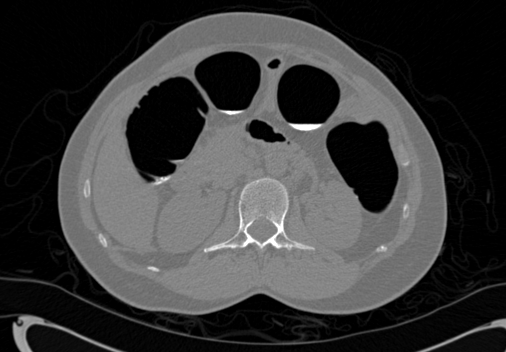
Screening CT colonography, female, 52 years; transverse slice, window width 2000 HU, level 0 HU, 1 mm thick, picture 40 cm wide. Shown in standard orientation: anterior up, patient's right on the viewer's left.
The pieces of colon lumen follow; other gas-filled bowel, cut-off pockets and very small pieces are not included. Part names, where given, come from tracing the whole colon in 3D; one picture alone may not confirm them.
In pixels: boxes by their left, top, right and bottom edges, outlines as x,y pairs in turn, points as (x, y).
Position: supine (lying on the back), as the fluid layers on the posterior side.
The slice lies about 9 cm above the top of the iliac crests. The open lumen of the colon shows in 4 places.
1. Right colic (hepatic) flexure running into the ascending colon, on the patient's right: outline (177,77,191,82,207,110,196,108,204,119,201,130,184,157,167,160,175,165,174,170,169,179,156,184,155,175,144,172,152,179,148,180,133,161,127,124,153,87); 5.0 cm wide; a little fluid, contrast-tagged, about 430 HU, up to 9 mm deep, fluid at (l=154, t=174, r=171, b=184).
2. Transverse colon near the right colic (hepatic) flexure, near the midline: (l=195, t=52, r=259, b=114); 4.2 cm wide; under 5% fluid, contrast-tagged, about 820 HU, up to 4 mm deep, fluid at (l=222, t=110, r=242, b=114).
3. Transverse colon, on the patient's left: (l=278, t=65, r=339, b=129); 4.6 cm wide; about 5% fluid, tagged bright, near 1390 HU, up to 6 mm deep, fluid at (l=290, t=122, r=321, b=129).
4. Descending colon, on the patient's left: (l=327, t=122, r=397, b=211); 4.4 cm wide; gas-filled, no fluid.